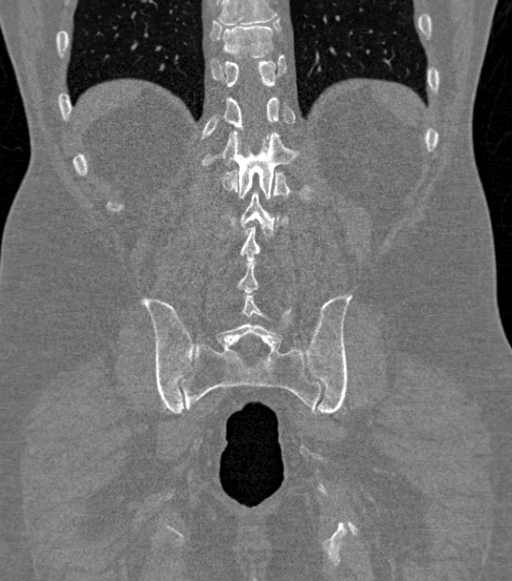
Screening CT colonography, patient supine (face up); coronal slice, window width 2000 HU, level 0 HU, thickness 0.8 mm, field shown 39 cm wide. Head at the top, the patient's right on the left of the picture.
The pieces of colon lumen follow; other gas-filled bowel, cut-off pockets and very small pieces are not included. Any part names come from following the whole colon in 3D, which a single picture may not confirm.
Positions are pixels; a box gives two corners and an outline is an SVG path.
One piece of colon lumen.
| Part | Side | Place | Width | Content |
| --- | --- | --- | --- | --- |
| rectum near the sigmoid colon | near the midline | x1=220 y1=403 x2=282 y2=506 | 4.7 cm | gas only |